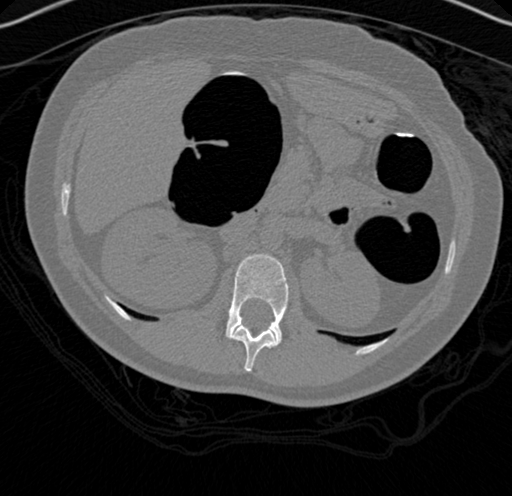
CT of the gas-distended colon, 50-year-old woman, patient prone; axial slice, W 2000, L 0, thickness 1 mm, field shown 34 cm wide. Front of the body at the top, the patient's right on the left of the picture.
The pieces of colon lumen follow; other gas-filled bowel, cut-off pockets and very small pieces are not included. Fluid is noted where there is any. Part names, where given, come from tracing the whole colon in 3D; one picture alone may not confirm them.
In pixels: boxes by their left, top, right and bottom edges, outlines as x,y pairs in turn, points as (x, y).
The slice lies about 11 cm above the iliac crests. The open lumen of the colon shows in 3 places.
Transverse colon running into the hepatic flexure, near the midline, at (l=169, t=71, r=281, b=225): 4.4 cm wide, under 5% fluid, contrast-tagged, about 630 HU, up to 3 mm deep, fluid at (l=224, t=71, r=242, b=75). Descending colon, on the patient's left, at (l=356, t=213, r=439, b=282): 3.3 cm wide. Transverse colon, on the patient's left, at (l=377, t=133, r=431, b=192): 3.6 cm wide, a little fluid, tagged bright, near 960 HU, up to 3 mm deep, fluid at (l=397, t=133, r=413, b=137).